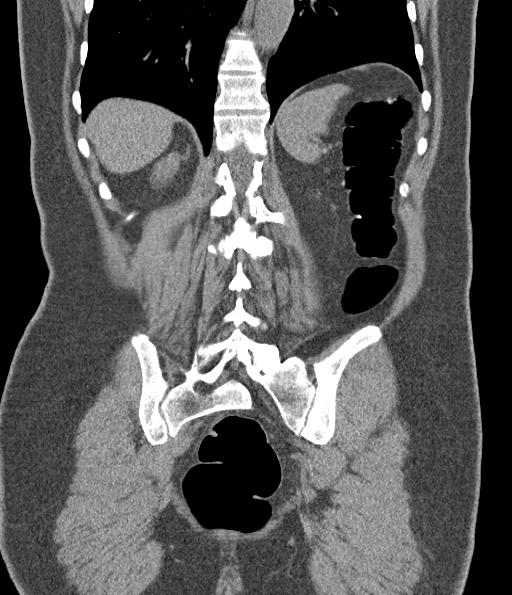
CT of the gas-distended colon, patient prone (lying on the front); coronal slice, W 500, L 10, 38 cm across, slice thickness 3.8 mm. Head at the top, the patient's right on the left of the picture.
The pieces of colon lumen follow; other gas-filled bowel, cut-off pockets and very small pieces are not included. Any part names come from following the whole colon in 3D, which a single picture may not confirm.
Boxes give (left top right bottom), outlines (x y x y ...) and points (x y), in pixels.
The open lumen of the colon shows in 3 places.
1. Rectum near the sigmoid colon, near the midline: (184 417 279 529); 4.5 cm wide; gas-filled, no fluid.
2. Descending colon, on the patient's left: (344 267 394 309); 2.6 cm wide; filled with gas.
3. Descending colon, on the patient's left: (345 104 406 255); 3.3 cm wide; no fluid.